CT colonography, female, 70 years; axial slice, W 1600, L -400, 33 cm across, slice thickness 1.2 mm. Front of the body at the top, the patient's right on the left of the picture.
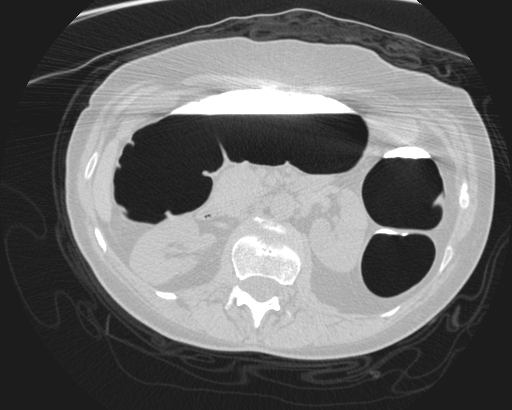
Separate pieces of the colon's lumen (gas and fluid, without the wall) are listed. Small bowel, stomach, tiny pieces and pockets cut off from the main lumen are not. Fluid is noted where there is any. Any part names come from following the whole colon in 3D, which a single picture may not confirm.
Boxes give (left top right bottom), outlines (x y x y ...) and points (x y), in pixels.
Patient prone (face down): fluid settles along the front wall.
The slice lies about 8 cm above the top of the iliac crests. 3 separate pieces of colon lumen.
1. Colonic loop, across the midline: outline (262 88 290 95 320 95 354 111 367 130 366 143 355 163 343 171 311 173 287 159 273 165 247 159 235 161 219 141 221 164 215 170 201 171 210 178 211 186 200 205 180 213 167 209 157 222 128 216 128 210 115 198 114 178 121 168 119 160 124 148 135 144 132 138 137 131 191 102 229 91); 5.0 cm wide; fluid fills about 20%, contrast-tagged, about 1540 HU, up to 21 mm deep, fluid at (170 88 355 119).
2. Colonic loop, on the patient's left: (362 147 442 228); 4.5 cm wide; 10% of it is fluid, tagged (2320 HU), up to 8 mm deep, fluid at (383 147 429 159).
3. Colonic loop, on the patient's left: (362 234 434 296); 3.7 cm wide; gas, with bright residue at its wall.